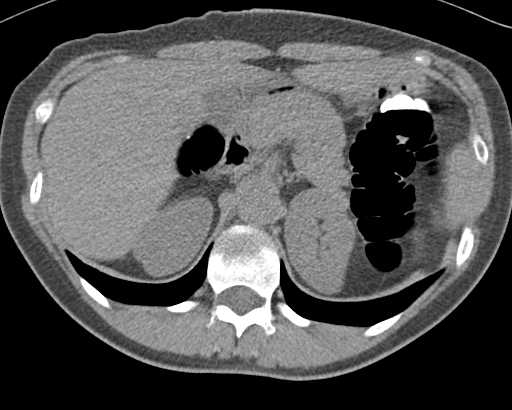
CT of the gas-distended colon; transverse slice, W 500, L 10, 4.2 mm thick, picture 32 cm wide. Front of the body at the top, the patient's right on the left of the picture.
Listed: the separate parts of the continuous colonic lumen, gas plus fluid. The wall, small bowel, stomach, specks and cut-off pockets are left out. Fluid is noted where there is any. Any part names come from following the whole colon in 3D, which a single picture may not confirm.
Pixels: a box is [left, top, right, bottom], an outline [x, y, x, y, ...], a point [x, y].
Position: prone, as the fluid layers on the front side.
Height: about 15 cm above the top of the iliac crests. The open lumen of the colon shows in 3 places.
Transverse colon near the right colic (hepatic) flexure, on the patient's right, at [185, 129, 222, 169]: 1.9 cm wide. Descending colon running into the left colic (splenic) flexure, on the patient's left, at outline [397, 95, 425, 104, 430, 130, 416, 149, 408, 143, 412, 135, 393, 135, 394, 145, 403, 146, 403, 152, 410, 153, 413, 159, 406, 175, 396, 169, 392, 171, 402, 190, 412, 188, 412, 201, 400, 215, 405, 220, 398, 235, 367, 239, 358, 222, 388, 216, 380, 212, 358, 215, 353, 210, 353, 191, 370, 189, 353, 182, 353, 177, 362, 172, 354, 170, 351, 150, 359, 135, 369, 129, 374, 116, 380, 114, 381, 105]: 2.7 cm wide, about 10% fluid, tagged bright, near 990 HU, up to 13 mm deep, fluid at [380, 95, 428, 114]. Descending colon, on the patient's left, at [368, 243, 397, 267]: 1.5 cm wide.